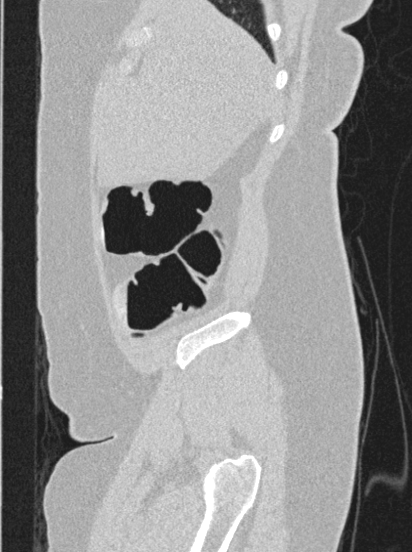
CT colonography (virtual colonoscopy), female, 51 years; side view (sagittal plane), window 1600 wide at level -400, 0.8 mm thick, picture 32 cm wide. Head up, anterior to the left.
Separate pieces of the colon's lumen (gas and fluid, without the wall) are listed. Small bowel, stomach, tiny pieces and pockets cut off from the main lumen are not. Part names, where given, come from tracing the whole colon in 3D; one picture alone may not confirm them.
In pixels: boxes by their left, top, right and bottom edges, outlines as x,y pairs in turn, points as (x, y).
The fluid lies against the anterior wall of the bowel, so the patient is prone (face down).
The plane lies 13 cm right of the midline. The open lumen of the colon shows in 3 places.
Transverse colon near the hepatic flexure at (l=103, t=181, r=210, b=254): 3.6 cm wide, gas, with bright residue at its wall. Cecum at outline (172,254,200,289,204,302,200,306,189,304,184,310,179,301,170,307,169,315,152,328,124,328,122,310,110,308,107,304,113,293,130,282,137,286,135,274,138,271,149,264,158,266,163,258): 3.5 cm wide, about 10% fluid, near 120 HU, fluid at (l=107, t=286, r=129, b=328). Cecum-ascending junction at outline (204,230,213,238,220,254,219,262,215,270,207,276,190,265,178,251,187,240): 2.6 cm wide, gas-filled, no fluid.